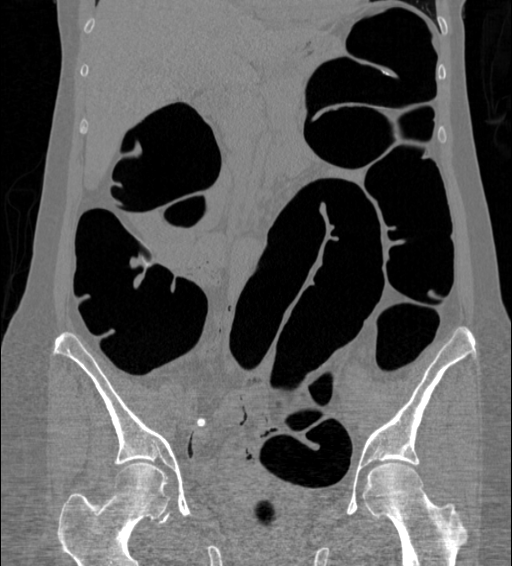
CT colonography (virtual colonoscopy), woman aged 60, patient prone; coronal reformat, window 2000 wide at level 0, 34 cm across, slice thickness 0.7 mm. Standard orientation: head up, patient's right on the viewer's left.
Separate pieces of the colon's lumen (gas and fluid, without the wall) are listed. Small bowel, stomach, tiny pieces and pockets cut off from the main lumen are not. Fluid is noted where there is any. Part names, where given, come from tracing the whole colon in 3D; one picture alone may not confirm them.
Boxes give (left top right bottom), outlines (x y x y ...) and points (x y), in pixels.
Colon lumen: 12 pieces.
Ascending colon near the cecum, on the patient's right, at outline (94 209 111 212 138 243 137 255 128 260 131 269 142 268 132 280 134 290 142 283 147 269 159 265 172 274 171 293 176 289 176 279 183 278 205 295 206 313 196 342 184 353 142 374 118 367 101 348 102 339 116 330 109 328 94 334 79 310 91 295 86 292 78 296 74 291 76 234 81 216): 5.1 cm wide. Transverse colon running into the hepatic flexure, on the patient's right, at (112 103 220 210): 5.1 cm wide. Transverse colon, on the patient's right, at (165 197 204 226): 1.7 cm wide. Sigmoid colon, on the patient's left, at outline (320 179 342 179 357 185 373 206 379 224 383 285 355 336 308 370 294 387 273 386 271 376 281 332 303 292 315 285 314 276 323 265 326 243 339 240 331 234 335 225 330 223 324 201 318 206 324 235 315 259 282 313 265 353 250 368 242 366 230 348 236 306 259 267 269 230 278 216 303 187): 4.4 cm wide. Rectum, near the midline, at (258 504 271 520): 0.7 cm wide. Sigmoid colon, on the patient's left, at (260 419 351 487): 2.6 cm wide. Sigmoid colon, on the patient's left, at outline (306 411 318 412 321 414 317 419 304 427 303 429 292 429 287 421 289 416): 1.1 cm wide. Splenic flexure running into the transverse colon, on the patient's left, at outline (391 8 406 9 424 21 436 55 435 94 428 100 395 107 342 101 319 108 310 117 311 122 330 110 371 108 385 117 392 138 377 157 364 165 346 167 328 162 305 138 307 85 319 66 343 57 398 80 399 76 387 65 355 56 346 45 358 21): 4.0 cm wide, gas-filled; some tagged residue lies along the wall. Transverse colon, on the patient's left, at (309 374 331 404): 1.4 cm wide. Transverse colon, on the patient's left, at (365 146 452 303): 4.5 cm wide. Junction of the sigmoid and descending colon, on the patient's left, at (376 304 438 369): 3.5 cm wide. Descending colon, on the patient's left, at (400 107 433 140): 1.9 cm wide.